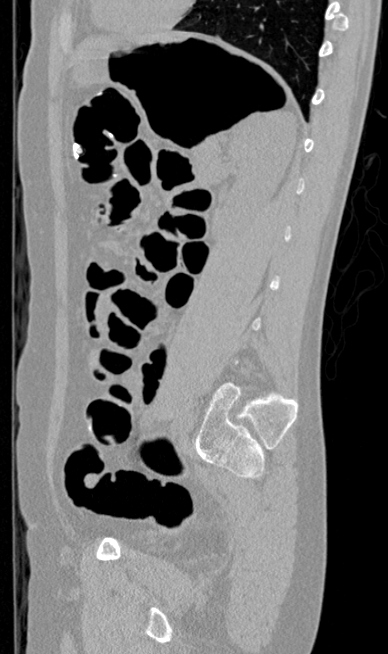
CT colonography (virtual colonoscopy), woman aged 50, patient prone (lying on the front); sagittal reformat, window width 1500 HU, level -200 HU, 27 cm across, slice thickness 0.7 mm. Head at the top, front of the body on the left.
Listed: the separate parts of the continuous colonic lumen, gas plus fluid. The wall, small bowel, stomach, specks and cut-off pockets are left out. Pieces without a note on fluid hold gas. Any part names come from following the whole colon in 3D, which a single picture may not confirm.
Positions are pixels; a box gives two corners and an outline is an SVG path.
The plane lies 4 cm left of the midline. 5 separate pieces of colon lumen.
1. Sigmoid colon: outline M87 445L95 450L103 466L99 472L84 475L86 488H94L107 473L114 482L116 472L133 471L148 481H159L161 487L171 482L184 488L191 500V512L169 527L152 514L143 518L117 517L75 504L66 488L65 465L73 453Z; 3.1 cm wide.
2. Splenic flexure running into the transverse colon: outline M109 88L129 102L139 122L134 138L128 141L117 140L107 129L101 131L112 143L103 148L114 149L116 154L108 163L111 166L108 178L89 182L82 174L83 168L90 166L79 159L86 150L75 141L74 125L79 109L91 107V100L102 96L103 91Z; 2.6 cm wide; gas-filled; some tagged residue lies along the wall.
3. Transverse colon: x1=87 y1=399 x2=130 y2=444; 2.2 cm wide.
4. Transverse colon: x1=110 y1=386 x2=130 y2=402; 0.8 cm wide.
5. Sigmoid colon: x1=140 y1=440 x2=181 y2=474; 2.1 cm wide.